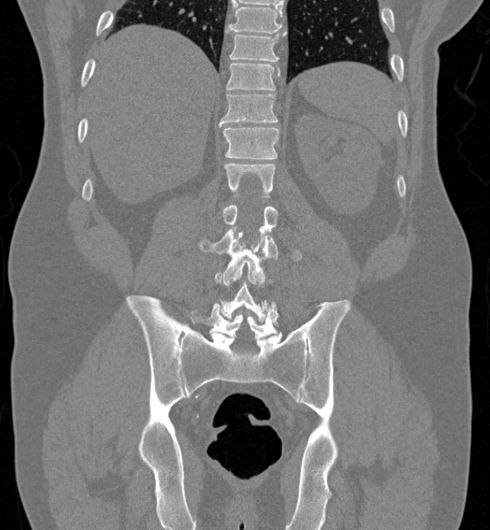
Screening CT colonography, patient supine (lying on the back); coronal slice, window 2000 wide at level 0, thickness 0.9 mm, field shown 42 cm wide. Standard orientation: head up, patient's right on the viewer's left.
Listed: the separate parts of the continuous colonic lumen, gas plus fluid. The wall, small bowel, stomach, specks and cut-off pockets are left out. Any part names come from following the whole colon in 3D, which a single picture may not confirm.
Pixels: a box is [left, top, right, bottom], an outline [x, y, x, y, ...], a point [x, y].
One piece of colon lumen.
Rectum, near the midline, at [207, 394, 281, 478]: 4.3 cm wide, filled with gas.